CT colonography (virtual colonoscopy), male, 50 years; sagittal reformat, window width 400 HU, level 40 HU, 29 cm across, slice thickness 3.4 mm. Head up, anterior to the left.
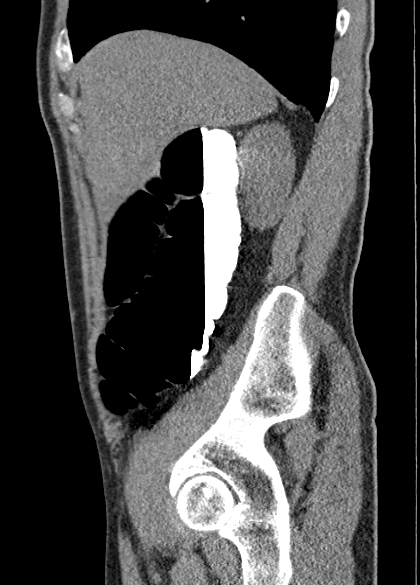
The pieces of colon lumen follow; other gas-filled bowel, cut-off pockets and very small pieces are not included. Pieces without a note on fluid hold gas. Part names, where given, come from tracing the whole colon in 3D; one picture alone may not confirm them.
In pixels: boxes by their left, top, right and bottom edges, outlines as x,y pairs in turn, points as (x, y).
Position: supine (lying on the back), as the fluid layers on the posterior side.
The plane lies 8 cm right of the midline. The open lumen of the colon shows in 5 places.
| Part | Place | Width | Content |
| --- | --- | --- | --- |
| hepatic flexure running into the ascending colon | outline (201,128,233,139,237,182,228,194,235,199,240,241,226,301,212,319,198,368,184,381,164,376,167,385,151,391,147,402,103,374,99,343,105,337,130,354,107,328,120,319,117,309,142,296,144,280,156,278,149,271,159,245,175,237,168,229,174,210,201,199,200,190,176,192,162,175,167,148) | 5.7 cm | fluid fills about 30%, contrast-tagged, about 910 HU, fluid at (l=189, t=128, r=240, b=375) |
| ascending colon near the cecum | outline (105,385,115,386,117,389,124,392,131,401,123,404,120,408,115,409,107,401,106,395,104,393) | 1.2 cm | gas |
| transverse colon | (l=106, t=207, r=156, b=303) | 2.9 cm | gas |
| transverse colon near the hepatic flexure | outline (141,194,147,194,151,196,153,199,160,202,164,206,165,212,160,222,157,222,152,217,135,207,132,201) | 1.2 cm | gas |
| transverse colon near the hepatic flexure | (l=151, t=182, r=171, b=201) | 0.9 cm | gas |